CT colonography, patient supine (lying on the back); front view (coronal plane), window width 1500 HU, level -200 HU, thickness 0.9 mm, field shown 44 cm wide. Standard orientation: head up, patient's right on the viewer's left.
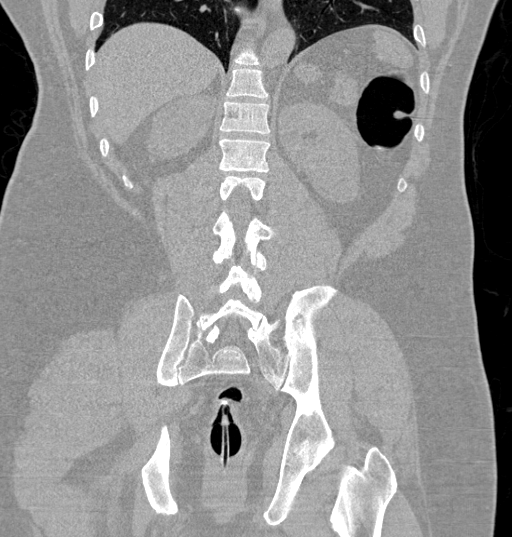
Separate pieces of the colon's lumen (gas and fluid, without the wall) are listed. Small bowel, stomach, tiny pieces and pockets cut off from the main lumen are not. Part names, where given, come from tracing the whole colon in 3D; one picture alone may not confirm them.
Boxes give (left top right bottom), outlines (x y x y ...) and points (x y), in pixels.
The open lumen of the colon shows in 3 places.
| Part | Side | Place | Width | Content |
| --- | --- | --- | --- | --- |
| rectum | - | (211 409 221 453) | 0.9 cm | filled with gas |
| rectum | - | outline (230 388 235 388 240 393 240 398 237 402 233 406 228 406 226 408 226 411 228 411 230 414 232 422 237 427 240 436 239 447 236 452 231 455 229 436 229 425 231 422 229 420 228 413 225 413 226 408 221 405 221 400 219 397 223 392) | 1.4 cm | both gas and fluid |
| descending colon | on the patient's left | (357 76 413 146) | 3.2 cm | gas-filled, no fluid |